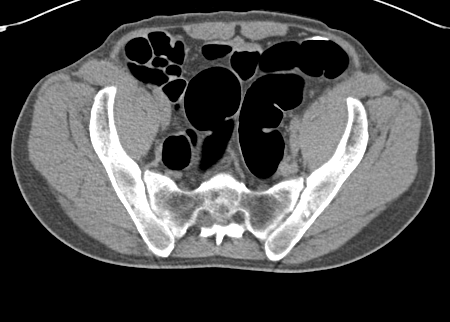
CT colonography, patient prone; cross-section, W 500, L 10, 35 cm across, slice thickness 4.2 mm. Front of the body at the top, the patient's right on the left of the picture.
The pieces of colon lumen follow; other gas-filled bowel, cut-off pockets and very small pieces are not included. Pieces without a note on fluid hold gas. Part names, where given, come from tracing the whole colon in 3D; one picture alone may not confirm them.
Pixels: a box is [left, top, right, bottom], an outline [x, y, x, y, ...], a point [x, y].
Height: about 7 cm below the iliac crests. The open lumen of the colon shows in 3 places.
Sigmoid colon near the rectum, near the midline, at outline [215, 68, 226, 70, 235, 78, 239, 99, 235, 111, 226, 114, 220, 122, 229, 123, 229, 132, 213, 156, 207, 150, 207, 142, 216, 130, 201, 129, 192, 123, 186, 111, 185, 97, 190, 82, 195, 77]: 3.8 cm wide. Sigmoid colon, on the patient's left, at outline [278, 76, 293, 76, 300, 80, 300, 100, 285, 109, 277, 102, 271, 102, 280, 111, 280, 119, 274, 126, 262, 125, 258, 129, 264, 134, 278, 133, 282, 152, 271, 173, 258, 175, 248, 166, 240, 142, 241, 111, 248, 90, 257, 81]: 2.9 cm wide. Sigmoid colon, on the patient's left, at [261, 41, 346, 77]: 2.3 cm wide, gas, with bright residue at its wall.
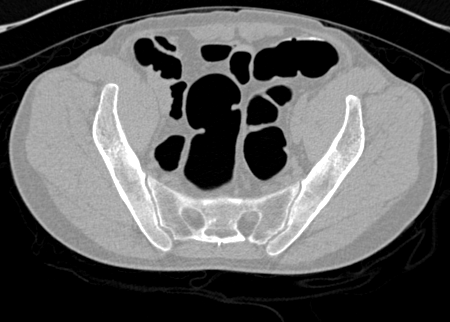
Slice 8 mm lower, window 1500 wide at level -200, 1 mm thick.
Colon lumen: 5 pieces.
Rectosigmoid region, near the midline, at [184, 74, 240, 188]: 3.5 cm wide. Sigmoid colon, on the patient's left, at [244, 127, 286, 179]: 3.0 cm wide. Sigmoid colon, on the patient's left, at [247, 96, 276, 124]: 1.9 cm wide. Sigmoid colon, on the patient's left, at [254, 39, 337, 79]: 2.8 cm wide, gas-filled; some tagged residue lies along the wall. Sigmoid colon, on the patient's left, at [267, 86, 290, 104]: 1.3 cm wide.
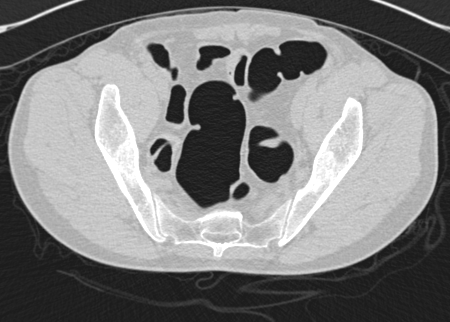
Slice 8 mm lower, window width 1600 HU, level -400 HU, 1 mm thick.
4 separate pieces of colon lumen.
Rectum near the sigmoid colon, near the midline, at [176, 81, 245, 206]: 4.6 cm wide. Rectum, near the midline, at [233, 183, 248, 198]: 0.8 cm wide. Sigmoid colon, on the patient's left, at outline [289, 41, 318, 43, 325, 51, 322, 64, 309, 73, 300, 70, 297, 77, 289, 79, 279, 70, 276, 72, 280, 79, 277, 85, 272, 90, 258, 93, 252, 98, 254, 90, 249, 84, 248, 76, 254, 55, 264, 48, 269, 48, 280, 56, 280, 45]: 2.4 cm wide. Sigmoid colon, on the patient's left, at outline [256, 126, 271, 129, 276, 134, 260, 140, 257, 143, 258, 146, 276, 148, 282, 143, 286, 143, 291, 148, 292, 160, 289, 167, 274, 181, 261, 178, 249, 164, 250, 133]: 2.5 cm wide.